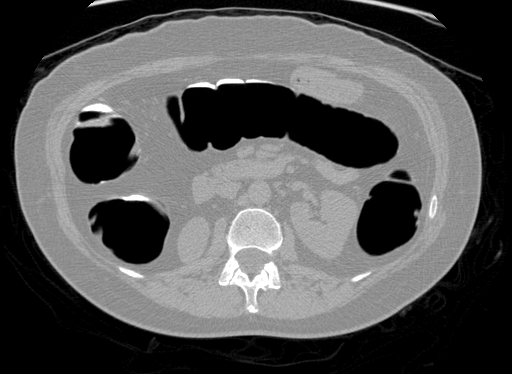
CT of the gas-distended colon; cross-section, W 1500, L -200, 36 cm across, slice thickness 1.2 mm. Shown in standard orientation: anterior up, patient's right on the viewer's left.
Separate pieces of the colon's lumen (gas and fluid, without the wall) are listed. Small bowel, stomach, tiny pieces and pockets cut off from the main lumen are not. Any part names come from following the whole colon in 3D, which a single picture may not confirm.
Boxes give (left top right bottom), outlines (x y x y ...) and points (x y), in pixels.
Patient prone (face down): fluid settles along the anterior wall.
The slice lies about 10 cm above the iliac crests. Colon lumen: 6 pieces.
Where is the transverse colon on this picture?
On the patient's right, (70 119 136 182), 3.7 cm wide, gas-filled, no fluid; on the patient's right, outline (95 104 102 104 108 106 111 110 109 112 99 111 97 116 81 120 80 114 84 112 83 109 87 106), 0.9 cm wide, fluid fills about 60%, contrast-tagged, about 1140 HU, up to 6 mm deep, fluid at (83 104 111 112); across the midline, outline (222 79 267 80 271 85 289 89 296 98 301 94 333 109 377 120 395 137 395 152 386 161 368 166 344 165 291 139 287 131 281 137 241 136 224 149 214 147 210 141 203 149 192 149 181 137 169 113 168 101 172 97 177 99 182 124 182 96 189 85 214 84), 4.4 cm wide, a little fluid, tagged (850 HU), fluid at (189 79 269 90).
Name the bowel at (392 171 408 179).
Descending colon, 0.5 cm wide, gas only.
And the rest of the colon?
Ascending colon near the hepatic flexure, on the patient's right, (89 195 168 263), 4.1 cm wide, 5% of it is fluid, tagged (960 HU), up to 6 mm deep, fluid at (119 195 148 202).
Descending colon, on the patient's left, (357 181 420 254), 3.8 cm wide, gas only.